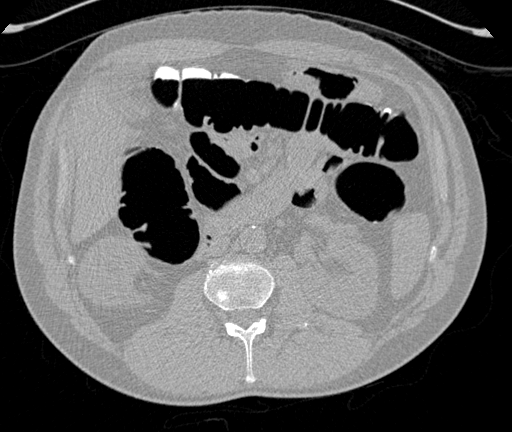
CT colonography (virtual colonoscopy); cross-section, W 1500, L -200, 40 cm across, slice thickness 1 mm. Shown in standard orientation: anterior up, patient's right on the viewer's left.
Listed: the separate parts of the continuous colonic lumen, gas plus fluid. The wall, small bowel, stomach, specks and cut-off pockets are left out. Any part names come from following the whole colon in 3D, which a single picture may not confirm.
Pixels: a box is [left, top, right, bottom], an outline [x, y, x, y, ...], a point [x, y].
Position: prone, as the fluid layers on the front side.
The slice lies about 8 cm above the iliac crests. Colon lumen: 5 pieces.
1. Hepatic flexure, on the patient's right: [119, 148, 198, 263]; 4.5 cm wide; filled with gas.
2. Transverse colon, across the midline: outline [160, 67, 200, 68, 217, 75, 232, 74, 245, 83, 268, 83, 276, 91, 281, 88, 290, 94, 303, 93, 308, 101, 302, 123, 297, 130, 267, 121, 252, 124, 248, 129, 242, 124, 233, 125, 222, 132, 214, 128, 212, 121, 208, 123, 211, 116, 205, 114, 197, 126, 184, 113, 182, 80, 177, 81, 177, 95, 170, 105, 153, 93, 155, 74]; 3.7 cm wide; about 10% fluid, tagged (760 HU), up to 12 mm deep, fluid at [155, 67, 238, 81].
3. Transverse colon, on the patient's left: outline [316, 100, 322, 103, 321, 110, 316, 127, 308, 130, 306, 128, 307, 121, 309, 118, 312, 104]; 0.8 cm wide; gas-filled, no fluid.
4. Transverse colon, on the patient's left: [320, 103, 417, 160]; 3.2 cm wide; gas-filled; some tagged residue lies along the wall.
5. Descending colon, on the patient's left: [336, 163, 403, 220]; 4.1 cm wide; gas-filled, no fluid.